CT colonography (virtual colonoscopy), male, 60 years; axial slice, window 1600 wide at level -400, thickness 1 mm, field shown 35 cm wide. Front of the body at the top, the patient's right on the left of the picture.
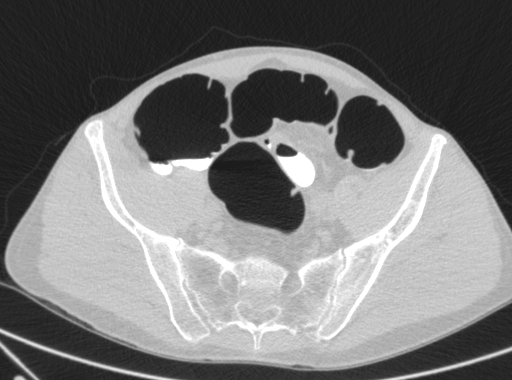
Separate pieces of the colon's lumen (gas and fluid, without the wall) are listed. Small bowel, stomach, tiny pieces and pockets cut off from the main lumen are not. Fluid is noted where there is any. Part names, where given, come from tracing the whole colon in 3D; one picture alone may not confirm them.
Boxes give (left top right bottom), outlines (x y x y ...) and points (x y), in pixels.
Position: supine (lying on the back), as the fluid layers on the back side.
Level: about 8 cm below the iliac crests. Colon lumen: 5 pieces.
Cecum, on the patient's right, at (135 74 227 171): 5.4 cm wide, about 10% fluid, contrast-tagged, about 1120 HU, up to 11 mm deep, fluid at (150 156 209 171). Sigmoid colon near the rectum, near the midline, at (209 143 303 230): 4.4 cm wide. Sigmoid colon, near the midline, at (231 69 336 136): 3.3 cm wide. Sigmoid colon, near the midline, at outline (280 145 290 148 295 152 294 155 297 156 297 182 295 182 288 175 287 170 284 168 282 162 279 159 280 155 277 152 277 149): 1.1 cm wide, fluid fills about 70%, contrast-tagged, about 900 HU, up to 20 mm deep, fluid at (279 154 297 182). Sigmoid colon, on the patient's left, at (336 96 402 167): 3.5 cm wide.